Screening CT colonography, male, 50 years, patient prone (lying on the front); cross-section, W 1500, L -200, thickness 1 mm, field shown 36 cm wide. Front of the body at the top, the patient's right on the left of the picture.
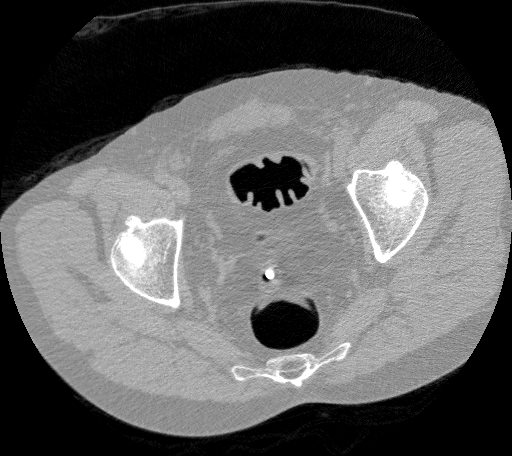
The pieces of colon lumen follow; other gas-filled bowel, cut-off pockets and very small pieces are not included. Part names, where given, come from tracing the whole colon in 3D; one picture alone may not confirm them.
Positions are pixels; a box gives two corners and an outline is an SVG path.
Height: about 12 cm below the iliac crests. 2 separate pieces of colon lumen.
Sigmoid colon, near the midline, at outline M283 157L292 158L300 165L302 175L298 179L307 187L302 196L297 198L295 191L290 187L287 194L292 202L286 204L282 191L276 188L274 195L279 204L268 211L263 209L260 200L253 204L254 192L251 190L245 193L246 199L241 200L238 197L230 181V177L237 170L249 164L262 169L265 166L263 162L265 158L279 164Z: 1.9 cm wide, filled with gas. Upper rectum or lowest sigmoid colon at x1=251 y1=301 x2=317 y2=348: 3.2 cm wide, gas-filled, no fluid.